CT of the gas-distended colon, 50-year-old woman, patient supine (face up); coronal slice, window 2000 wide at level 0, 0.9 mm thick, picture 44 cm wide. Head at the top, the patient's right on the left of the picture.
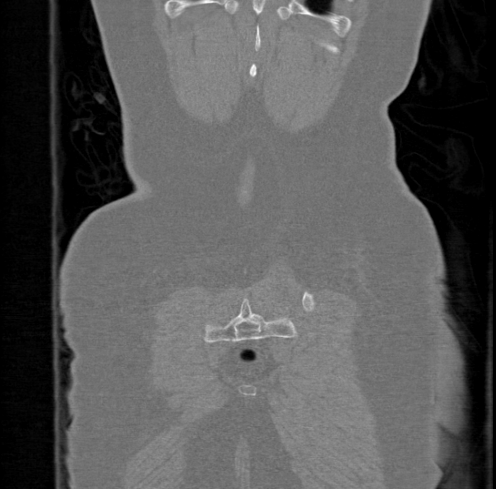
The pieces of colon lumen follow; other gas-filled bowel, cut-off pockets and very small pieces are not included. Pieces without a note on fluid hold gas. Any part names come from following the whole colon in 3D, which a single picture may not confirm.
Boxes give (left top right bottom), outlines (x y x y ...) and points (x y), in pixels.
The open lumen of the colon shows in one place.
1. Upper rectum or lowest sigmoid colon, near the midline: (242 351 253 359); 0.7 cm wide.